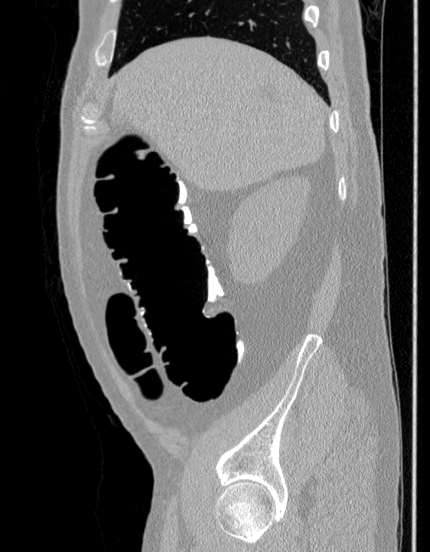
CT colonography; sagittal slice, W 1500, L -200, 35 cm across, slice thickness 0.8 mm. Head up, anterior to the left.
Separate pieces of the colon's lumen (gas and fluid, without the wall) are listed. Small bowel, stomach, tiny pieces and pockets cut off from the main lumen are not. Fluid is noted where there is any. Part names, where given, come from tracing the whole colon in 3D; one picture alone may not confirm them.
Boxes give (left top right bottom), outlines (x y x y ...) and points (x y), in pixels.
Patient supine (lying on the back): fluid settles along the back wall.
The plane lies 10 cm right of the midline. The open lumen of the colon shows in 3 places.
1. Stretch from the ascending colon to the cecum: outline (126 136 147 145 133 151 137 159 155 152 159 167 169 168 185 188 183 204 196 226 186 235 203 248 204 265 212 267 222 291 203 303 201 313 213 319 226 312 236 321 241 358 215 398 195 400 182 389 187 381 179 386 170 380 165 366 170 362 163 360 167 347 156 349 141 297 124 277 120 264 129 260 115 259 115 249 105 241 105 215 119 209 101 211 94 190 97 181 115 175 96 177 96 171 103 153); 6.2 cm wide; fluid fills about 5%, contrast-tagged, about 1150 HU, fluid at outline (175 180 181 181 185 188 186 196 183 204 189 210 191 218 190 223 196 226 196 231 187 232 188 231 183 228 182 212 179 208 174 206 178 196 178 184), (205 265 222 301) and (235 332 243 363).
2. Sigmoid colon: outline (119 293 131 299 135 311 132 318 145 340 142 352 151 356 151 364 133 373 127 372 120 365 108 336 107 305 112 295); 2.8 cm wide.
3. Sigmoid colon: outline (152 368 157 373 162 387 161 393 158 397 147 398 142 392 139 383 135 379 142 376); 1.7 cm wide.